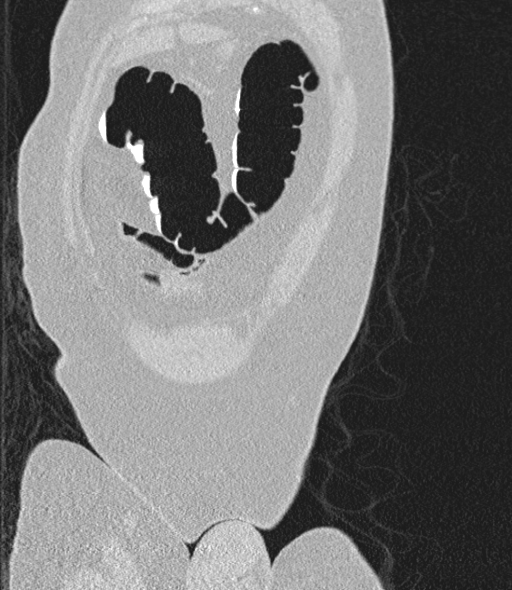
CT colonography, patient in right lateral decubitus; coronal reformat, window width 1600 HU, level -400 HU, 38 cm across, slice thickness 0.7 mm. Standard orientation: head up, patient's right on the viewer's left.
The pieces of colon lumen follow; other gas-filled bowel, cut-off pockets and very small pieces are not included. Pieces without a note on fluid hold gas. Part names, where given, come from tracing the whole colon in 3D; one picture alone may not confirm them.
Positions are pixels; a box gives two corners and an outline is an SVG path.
The open lumen of the colon shows in 4 places.
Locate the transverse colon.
Transverse colon running into the hepatic flexure, on the patient's right, outline M139 66L149 71L147 83L154 72H164L173 81L170 93L177 83L183 84L200 101L201 131L214 154L216 168L211 176L219 190L216 209L211 210L206 221L211 224L217 218L224 228L228 226L220 211L232 192L252 219L212 251L196 252L194 246L190 250L181 248L179 231L173 240L163 234L159 198L151 193L149 171L141 167L145 162L143 140L139 138L133 145L130 130L125 133L123 147L110 144L107 139L106 112L113 103L116 83L126 71Z, 4.8 cm wide; on the patient's right, x1=128 y1=145 x2=142 y2=161, 0.6 cm wide, fluid-filled, almost no gas, tagged bright, near 1110 HU; near the midline, outline M284 40L300 47L318 83L313 90L305 89L304 81L310 73L307 71L297 77L299 85L289 86L300 90L303 97L301 103L292 104L302 110V121L291 126L300 131L297 148L290 151L294 155L293 168L283 179L284 187L277 199L258 214L251 207L256 205L244 201L237 184L235 190L232 183L235 169H252L237 163L235 166L233 161V142L241 132L236 102L238 93L240 104L242 73L253 53L261 45Z, 4.1 cm wide, a little fluid, tagged (1290 HU), up to 4 mm deep, fluid at x1=235 y1=94 x2=240 y2=111, x1=233 y1=152 x2=237 y2=165 and x1=232 y1=177 x2=236 y2=185.
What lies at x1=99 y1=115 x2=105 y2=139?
Hepatic flexure, 0.4 cm wide, fluid for the most part.